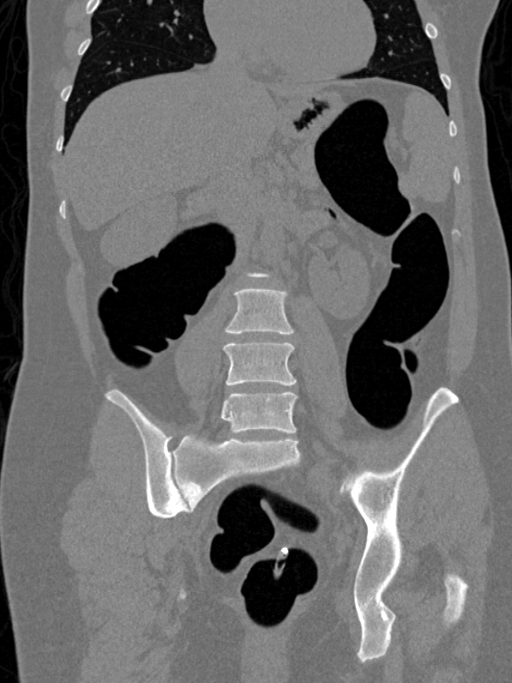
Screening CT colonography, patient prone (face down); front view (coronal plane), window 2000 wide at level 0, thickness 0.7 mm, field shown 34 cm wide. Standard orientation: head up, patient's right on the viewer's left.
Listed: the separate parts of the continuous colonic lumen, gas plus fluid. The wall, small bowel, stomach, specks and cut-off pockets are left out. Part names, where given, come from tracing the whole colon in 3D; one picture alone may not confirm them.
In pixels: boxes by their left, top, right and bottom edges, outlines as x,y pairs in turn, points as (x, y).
6 separate pieces of colon lumen.
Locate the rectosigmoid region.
Near the midline, outline (248,486,266,492,266,497,260,498,259,506,272,525,273,535,263,547,242,556,229,571,222,571,211,560,213,539,224,532,218,523,219,510,229,495), 3.1 cm wide, gas only.
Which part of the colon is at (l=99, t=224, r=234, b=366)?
Right colic (hepatic) flexure running into the ascending colon, 4.7 cm wide, filled with gas.
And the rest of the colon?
Rectum, near the midline, outline (292,549,305,552,311,558,316,568,316,579,311,589,296,594,282,620,273,624,259,623,247,610,241,591,244,581,254,564,270,560,274,560,272,577,278,580,286,565,283,561,279,566,279,562,285,560), 3.0 cm wide, gas only.
Sigmoid colon, on the patient's left, outline (270,496,276,496,281,500,288,502,290,506,291,504,294,504,295,506,306,510,314,516,316,520,314,529,302,529,301,527,292,525,290,520,286,520,285,518,280,517,275,512,276,509,273,508,274,503,270,501,272,499), 1.3 cm wide, gas-filled, no fluid.
Descending colon running into the left colic (splenic) flexure, on the patient's left, outline (360,101,376,102,385,111,387,124,382,144,397,177,397,190,409,207,403,221,388,235,377,233,345,211,332,197,316,166,315,149,321,135,344,110), 4.7 cm wide, gas-filled, no fluid.
Descending colon near the sigmoid colon, on the patient's left, outline (422,213,433,220,441,236,447,285,436,312,419,330,401,342,382,340,399,353,399,367,407,376,410,397,398,422,378,427,355,408,349,396,348,352,354,334,387,287,393,268,401,267,392,260,394,242), 4.0 cm wide, filled with gas.